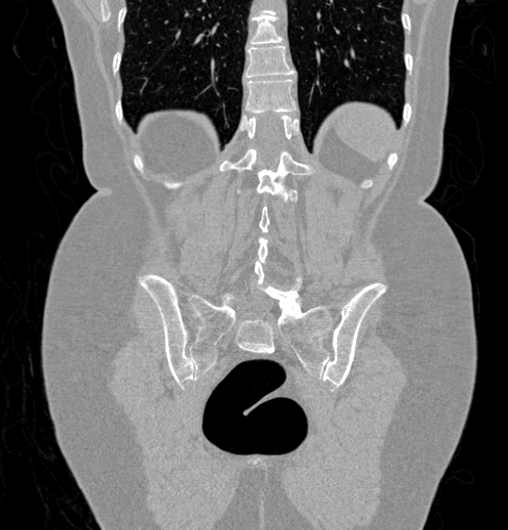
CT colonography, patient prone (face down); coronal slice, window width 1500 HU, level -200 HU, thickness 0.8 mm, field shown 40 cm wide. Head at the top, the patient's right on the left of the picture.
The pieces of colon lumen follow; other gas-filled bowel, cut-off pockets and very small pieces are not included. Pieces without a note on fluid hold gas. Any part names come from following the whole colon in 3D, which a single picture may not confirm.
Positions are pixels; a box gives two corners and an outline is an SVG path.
One piece of colon lumen.
Stretch from the rectum to the sigmoid colon, across the midline, at x1=203 y1=360 x2=306 y2=453: 4.2 cm wide.